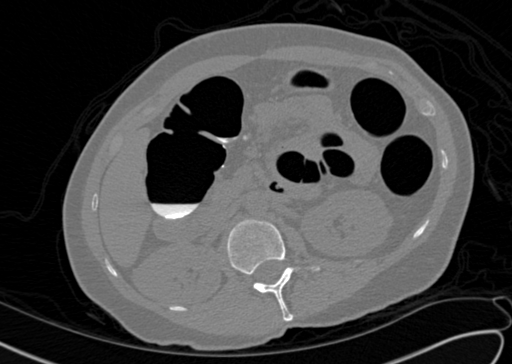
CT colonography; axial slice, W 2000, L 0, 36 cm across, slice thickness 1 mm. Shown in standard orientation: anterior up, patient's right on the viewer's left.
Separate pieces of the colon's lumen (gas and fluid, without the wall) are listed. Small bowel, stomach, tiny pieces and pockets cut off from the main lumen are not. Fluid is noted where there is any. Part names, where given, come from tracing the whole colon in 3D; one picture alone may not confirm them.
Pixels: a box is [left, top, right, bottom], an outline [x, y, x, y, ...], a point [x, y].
The fluid lies against the back wall of the bowel, so the patient is supine.
The slice lies about 10 cm above the top of the iliac crests. Colon lumen: 3 pieces.
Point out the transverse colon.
On the patient's left, [351, 78, 404, 135], 3.5 cm wide.
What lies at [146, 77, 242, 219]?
Hepatic flexure running into the ascending colon, 4.6 cm wide, 5% of it is fluid, contrast-tagged, about 740 HU, up to 13 mm deep, fluid at [151, 202, 198, 219].
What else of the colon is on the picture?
Descending colon, on the patient's left, [381, 136, 431, 194], 3.5 cm wide.
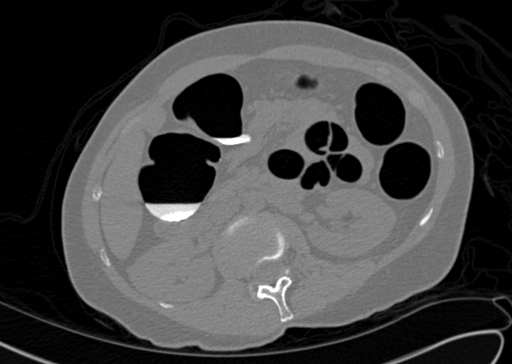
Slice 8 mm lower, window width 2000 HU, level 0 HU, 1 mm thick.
Colon lumen: 4 pieces.
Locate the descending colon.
On the patient's left, [380, 143, 429, 198], 3.3 cm wide.
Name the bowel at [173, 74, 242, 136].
Hepatic flexure, 3.8 cm wide, gas-filled; some tagged residue lies along the wall.
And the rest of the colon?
Hepatic flexure running into the ascending colon, on the patient's right, [139, 133, 219, 221], 4.4 cm wide, 15% of it is fluid, tagged (770 HU), up to 15 mm deep, fluid at [146, 201, 200, 221].
Transverse colon, on the patient's left, [355, 83, 404, 144], 3.4 cm wide.
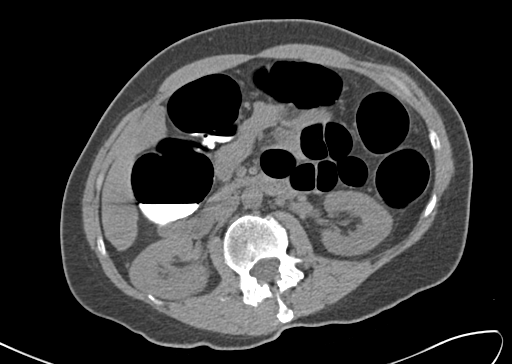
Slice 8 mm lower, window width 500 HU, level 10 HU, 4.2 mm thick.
The open lumen of the colon shows in 5 places.
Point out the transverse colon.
On the patient's right, [169, 75, 239, 131], 3.6 cm wide; on the patient's left, [260, 63, 339, 106], 2.9 cm wide; on the patient's left, [357, 94, 407, 151], 3.5 cm wide.
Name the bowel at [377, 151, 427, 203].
Descending colon, 3.3 cm wide.
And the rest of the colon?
Hepatic flexure running into the ascending colon, on the patient's right, [132, 140, 212, 222], 4.4 cm wide, about 20% fluid, tagged bright, near 700 HU, up to 16 mm deep, fluid at [140, 201, 198, 222].